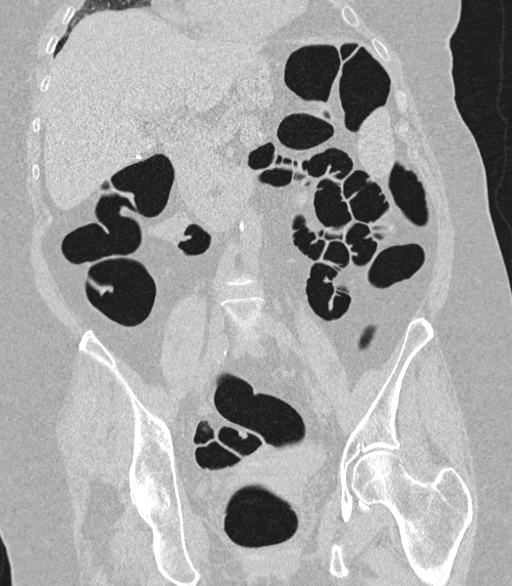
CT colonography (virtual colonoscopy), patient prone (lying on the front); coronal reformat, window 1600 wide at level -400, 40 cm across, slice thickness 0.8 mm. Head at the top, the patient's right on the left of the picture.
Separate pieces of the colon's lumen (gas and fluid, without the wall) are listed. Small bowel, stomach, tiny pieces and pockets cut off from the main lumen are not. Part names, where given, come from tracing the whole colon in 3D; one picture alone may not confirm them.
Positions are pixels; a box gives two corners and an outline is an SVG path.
The open lumen of the colon shows in 11 places.
Colon, on the patient's right, at outline M115 195L127 199L134 209L123 204L119 206L118 214L137 224L140 235L137 247L125 254L112 253L93 260L73 262L68 259L62 249L63 241L77 228L94 223L107 235L110 233L97 216L96 208L102 197Z: 2.8 cm wide, gas-filled, no fluid. Colon, on the patient's right, at x1=86 y1=258 x2=155 y2=325: 3.2 cm wide, no fluid. Colon, on the patient's right, at outline M155 155L167 158L173 177L165 205L157 214L147 216L138 210L135 195L130 191L117 189L111 179L126 167Z: 3.3 cm wide, gas-filled, no fluid. Colon, near the midline, at outline M227 375L246 382L254 395L273 396L292 408L303 424L300 438L274 445L266 442L258 431L223 416L216 407L215 393L222 377Z: 3.1 cm wide, no fluid. Rectum, near the midline, at x1=225 y1=487 x2=296 y2=546: 4.4 cm wide, no fluid. Colon, on the patient's left, at x1=277 y1=115 x2=332 y2=149: 2.7 cm wide, gas-filled, no fluid. Colon, on the patient's left, at x1=285 y1=45 x2=339 y2=100: 3.8 cm wide, filled with gas. Colon, on the patient's left, at x1=340 y1=47 x2=389 y2=130: 3.9 cm wide, gas only. Colon, on the patient's left, at x1=341 y1=44 x2=356 y2=58: 0.8 cm wide, gas-filled, no fluid. Colon, on the patient's left, at x1=369 y1=244 x2=423 y2=287: 2.7 cm wide, filled with gas. Colon, on the patient's left, at outline M395 164L405 171L412 172L416 180L421 184L425 202L424 206L427 213L426 220L422 224H418L408 217L394 199L389 183Z: 2.4 cm wide, no fluid.